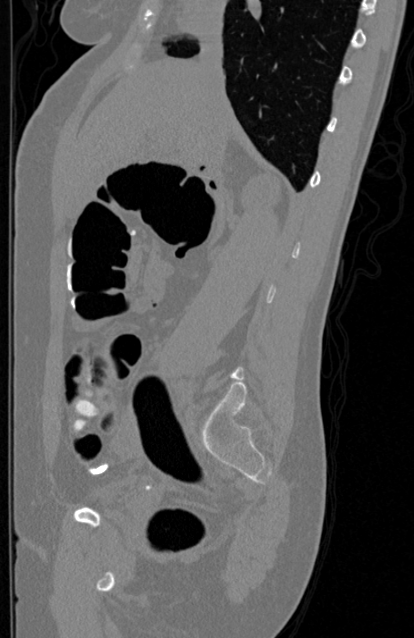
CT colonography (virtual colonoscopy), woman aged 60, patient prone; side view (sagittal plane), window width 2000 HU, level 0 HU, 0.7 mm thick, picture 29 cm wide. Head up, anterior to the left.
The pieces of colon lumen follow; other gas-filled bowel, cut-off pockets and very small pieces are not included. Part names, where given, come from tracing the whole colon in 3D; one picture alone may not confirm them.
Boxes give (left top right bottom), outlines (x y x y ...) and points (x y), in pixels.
The plane lies 4 cm right of the midline. 5 separate pieces of colon lumen.
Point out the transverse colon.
(67 202 129 319), 3.6 cm wide, fluid fills about 5%, contrast-tagged, about 840 HU, up to 5 mm deep, fluid at (67 238 73 258), (67 265 73 290) and (71 297 76 307); (98 186 108 201), 0.7 cm wide, filled with gas; transverse colon running into the right colic (hepatic) flexure, outline (149 162 183 169 185 175 178 183 181 187 188 178 199 178 213 202 205 239 190 246 182 257 177 257 176 251 186 241 166 241 145 222 139 208 121 206 108 190 107 178 116 171), 3.9 cm wide, gas-filled, no fluid.
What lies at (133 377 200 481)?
Sigmoid colon near the rectum, 2.9 cm wide, gas only.
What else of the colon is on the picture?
Rectum, (148 510 203 551), 2.7 cm wide, filled with gas.